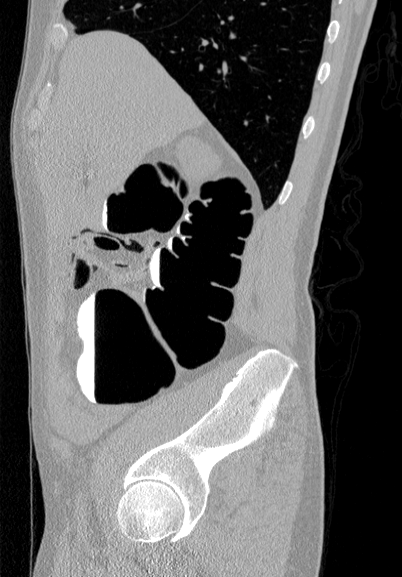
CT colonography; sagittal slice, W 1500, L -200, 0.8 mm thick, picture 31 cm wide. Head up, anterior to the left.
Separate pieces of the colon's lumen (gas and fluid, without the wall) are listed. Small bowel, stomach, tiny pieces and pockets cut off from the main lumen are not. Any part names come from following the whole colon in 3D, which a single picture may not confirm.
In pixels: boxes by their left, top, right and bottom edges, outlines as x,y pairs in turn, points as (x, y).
Patient prone (lying on the front): fluid settles along the anterior wall.
The plane lies 8 cm right of the midline. Colon lumen: 5 pieces.
Cecum at (l=77, t=289, r=174, b=403): 6.2 cm wide, 20% of it is fluid, tagged bright, near 1000 HU, up to 16 mm deep, fluid at (l=77, t=294, r=97, b=402). Transverse colon near the right colic (hepatic) flexure at (l=102, t=164, r=182, b=233): 3.7 cm wide, under 5% fluid, tagged bright, near 990 HU, up to 5 mm deep, fluid at (l=102, t=207, r=107, b=225). Ascending colon near the cecum at outline (225,178,237,179,249,195,249,208,238,212,250,213,252,223,246,237,236,237,244,242,241,253,229,254,240,260,237,281,230,287,209,282,227,290,233,299,227,319,206,316,223,327,223,341,215,356,188,368,178,362,149,311,147,289,165,289,153,282,150,262,157,249,164,248,179,257,168,247,169,239,175,237,186,247,189,245,181,237,192,236,177,235,176,231,183,221,193,222,189,205,198,201,206,208,213,199,201,198,203,184): 4.2 cm wide, a little fluid, contrast-tagged, about 990 HU, up to 9 mm deep, fluid at (l=176, t=226, r=181, b=235), (l=168, t=238, r=173, b=248) and (l=150, t=249, r=161, b=285). Right colic (hepatic) flexure at (l=160, t=164, r=177, b=182): 0.7 cm wide, no fluid. Right colic (hepatic) flexure at (l=180, t=181, r=186, b=197): 0.6 cm wide, filled with gas.